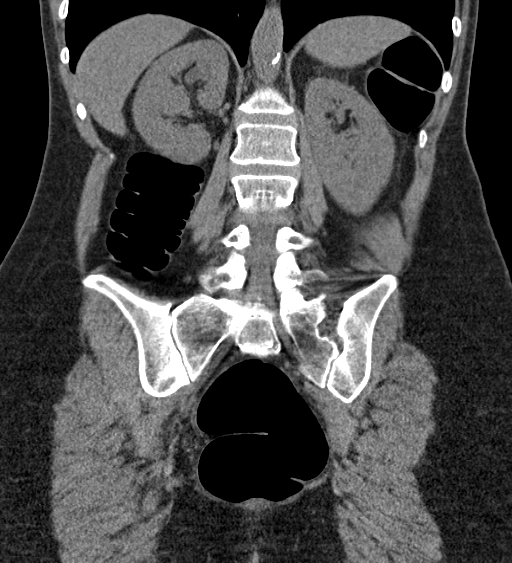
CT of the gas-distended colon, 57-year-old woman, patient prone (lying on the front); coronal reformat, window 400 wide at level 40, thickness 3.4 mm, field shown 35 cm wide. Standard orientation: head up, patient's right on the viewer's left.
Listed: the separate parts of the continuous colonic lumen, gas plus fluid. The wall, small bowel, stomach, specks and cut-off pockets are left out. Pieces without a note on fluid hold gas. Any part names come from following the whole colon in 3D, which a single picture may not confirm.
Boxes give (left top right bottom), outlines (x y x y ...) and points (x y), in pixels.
4 separate pieces of colon lumen.
1. Hepatic flexure running into the ascending colon, on the patient's right: outline (137 155 160 158 178 168 193 168 200 175 195 181 197 189 188 194 192 204 187 217 180 218 183 226 176 228 179 233 173 233 178 243 172 250 161 247 160 253 166 257 161 266 140 263 139 271 116 257 109 246 111 234 130 238 112 225 112 218 116 211 136 215 118 206 117 200 124 190 141 195 138 189 124 185 127 175 137 175 128 167); 3.3 cm wide.
2. Rectum near the sigmoid colon, across the midline: (198 362 326 499); 4.6 cm wide.
3. Descending colon near the left colic (splenic) flexure, on the patient's left: outline (377 70 408 88 425 92 432 97 427 113 415 126 408 129 397 128 375 102 369 91 369 78); 2.7 cm wide.
4. Left colic (splenic) flexure, on the patient's left: (385 38 440 89); 2.6 cm wide.